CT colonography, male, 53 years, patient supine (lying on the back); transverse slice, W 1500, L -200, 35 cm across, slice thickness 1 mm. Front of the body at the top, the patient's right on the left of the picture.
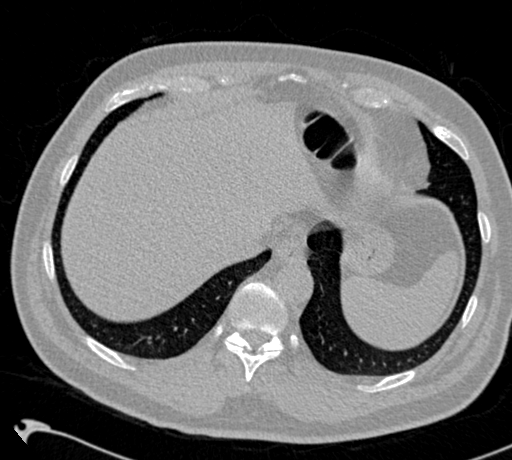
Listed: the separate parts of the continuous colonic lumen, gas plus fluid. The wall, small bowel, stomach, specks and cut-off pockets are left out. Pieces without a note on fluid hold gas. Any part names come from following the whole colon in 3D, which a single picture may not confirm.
Pixels: a box is [left, top, right, bottom], an outline [x, y, x, y, ...], a point [x, y].
Height: about 20 cm above the iliac crests. Colon lumen: 2 pieces.
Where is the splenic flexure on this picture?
On the patient's left, outline [325, 115, 332, 118, 343, 129, 346, 140, 337, 143, 337, 147, 328, 156, 319, 157, 317, 153, 324, 144, 311, 150, 305, 143, 304, 134, 310, 125], 1.8 cm wide; on the patient's left, [333, 154, 354, 168], 0.8 cm wide.